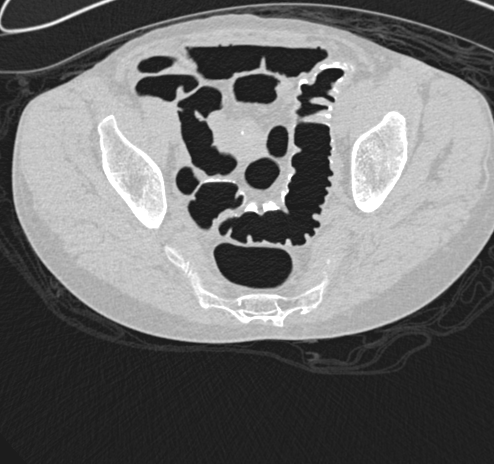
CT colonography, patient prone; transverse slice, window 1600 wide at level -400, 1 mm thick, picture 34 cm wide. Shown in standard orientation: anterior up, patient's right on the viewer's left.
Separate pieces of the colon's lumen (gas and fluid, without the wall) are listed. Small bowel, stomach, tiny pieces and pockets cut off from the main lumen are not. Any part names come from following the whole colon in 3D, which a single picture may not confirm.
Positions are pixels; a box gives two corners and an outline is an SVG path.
The slice lies about 10 cm below the iliac crests. 4 separate pieces of colon lumen.
1. Sigmoid colon, on the patient's right: outline M208 183H231L237 188L234 193V199L236 200L240 196L242 198L239 205L223 209L212 218L208 227H202L193 218L188 207L191 201L196 200L195 195L201 186Z; 2.1 cm wide; gas-filled; some tagged residue lies along the wall.
2. Upper rectum or lowest sigmoid colon, near the midline: x1=214 y1=244 x2=291 y2=287; 2.7 cm wide; no fluid.
3. Sigmoid colon, on the patient's left: outline M301 123L325 125L329 136L330 154L326 158L332 174L326 177L330 185L324 187L327 192L318 205L319 213L311 214L319 224L312 228L313 234L305 232L301 244H293L289 237L283 243L264 238L254 241L249 233L245 242L240 241L231 236V226L221 234L220 226L228 219L239 218L249 204L271 202L283 213H289L285 197L296 173L292 158L302 150L295 143V129Z; 2.4 cm wide; fluid fills about 5%, tagged (960 HU), up to 10 mm deep, fluid at x1=245 y1=202 x2=279 y2=215.
4. Sigmoid colon, on the patient's left: outline M333 63L344 66L342 74L334 81L330 82V88L325 92L328 96L333 98V101L324 96H312L308 99L309 103L327 107L300 115L297 112L302 107V103L298 98L303 92L300 81L307 80L308 86L313 85L321 72L320 67Z; 1.2 cm wide; 10% of it is fluid, contrast-tagged, about 770 HU, up to 6 mm deep, fluid at x1=320 y1=63 x2=344 y2=71.